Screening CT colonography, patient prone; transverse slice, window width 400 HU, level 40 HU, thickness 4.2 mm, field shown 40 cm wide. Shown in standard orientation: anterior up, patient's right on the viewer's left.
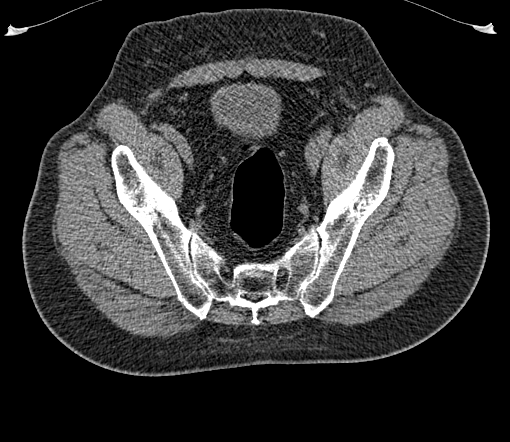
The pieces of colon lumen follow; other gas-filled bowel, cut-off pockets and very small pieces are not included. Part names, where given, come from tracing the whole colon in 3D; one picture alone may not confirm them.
In pixels: boxes by their left, top, right and bottom edges, outlines as x,y pairs in turn, points as (x, y).
Height: about 8 cm below the top of the iliac crests. Colon lumen: one piece.
1. Rectum near the sigmoid colon, near the midline: (l=232, t=151, r=283, b=244); 3.9 cm wide; no fluid.